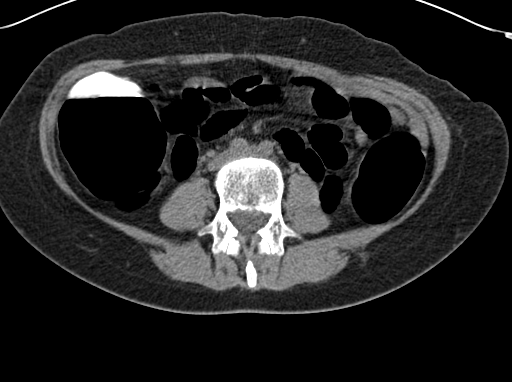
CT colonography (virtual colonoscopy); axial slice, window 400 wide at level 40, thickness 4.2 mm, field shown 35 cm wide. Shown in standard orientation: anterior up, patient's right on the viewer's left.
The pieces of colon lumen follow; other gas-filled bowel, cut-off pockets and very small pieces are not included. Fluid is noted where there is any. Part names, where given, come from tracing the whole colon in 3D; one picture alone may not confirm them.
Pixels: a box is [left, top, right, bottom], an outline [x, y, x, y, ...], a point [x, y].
The fluid lies against the front wall of the bowel, so the patient is prone (lying on the front).
Height: about 1 cm above the iliac crests. The open lumen of the colon shows in 3 places.
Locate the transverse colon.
On the patient's right, [164, 105, 198, 129], 1.5 cm wide.
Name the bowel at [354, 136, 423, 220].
Descending colon near the sigmoid colon, 3.9 cm wide.
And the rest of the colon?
Stretch from the ascending colon to the cecum, on the patient's right, [60, 72, 164, 197], 6.6 cm wide, 15% of it is fluid, tagged bright, near 450 HU, up to 21 mm deep, fluid at [68, 72, 144, 101].